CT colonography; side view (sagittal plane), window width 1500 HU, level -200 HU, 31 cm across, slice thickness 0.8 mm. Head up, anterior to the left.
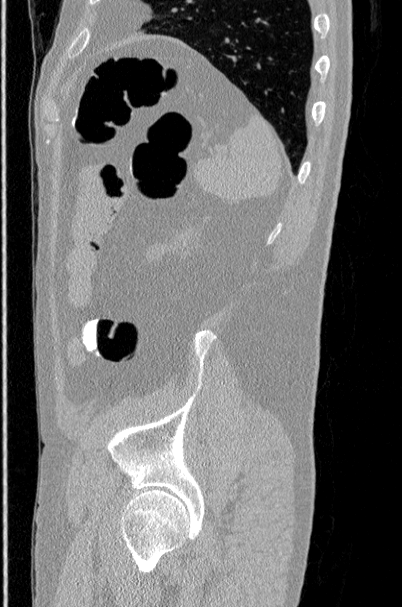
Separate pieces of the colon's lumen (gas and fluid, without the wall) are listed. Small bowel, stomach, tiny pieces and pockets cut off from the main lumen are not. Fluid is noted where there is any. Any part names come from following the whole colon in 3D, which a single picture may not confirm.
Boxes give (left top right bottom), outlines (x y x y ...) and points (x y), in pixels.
Position: prone (face down), as the fluid layers on the front side.
The plane lies 9 cm left of the midline. Colon lumen: 3 pieces.
Left colic (splenic) flexure running into the transverse colon at outline (110 58 114 62 121 58 154 59 161 67 163 79 167 71 172 70 175 82 160 91 157 101 151 105 132 105 124 89 122 99 130 110 128 120 123 124 105 120 104 126 114 129 113 136 101 142 87 142 71 121 78 118 87 83 93 76 99 78 94 70): 3.0 cm wide, almost all gas. Sigmoid-descending junction at (83 319 136 361): 1.9 cm wide, 25% of it is fluid, tagged bright, near 1050 HU, up to 15 mm deep, fluid at (83 319 101 355). Descending colon at (133 113 190 197): 3.5 cm wide.